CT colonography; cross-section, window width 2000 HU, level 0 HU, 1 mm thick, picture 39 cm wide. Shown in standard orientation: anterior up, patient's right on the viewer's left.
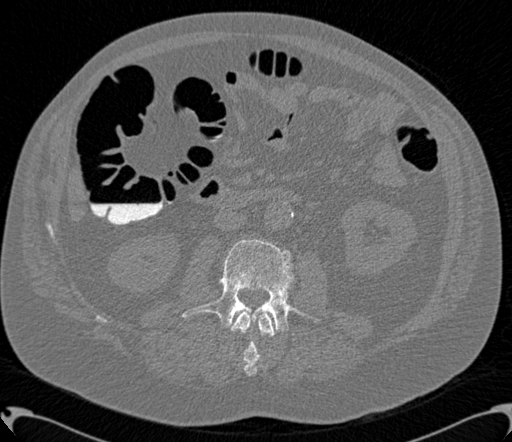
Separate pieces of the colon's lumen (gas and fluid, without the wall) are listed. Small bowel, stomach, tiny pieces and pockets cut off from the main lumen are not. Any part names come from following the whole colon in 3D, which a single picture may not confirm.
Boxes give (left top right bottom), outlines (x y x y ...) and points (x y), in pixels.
Patient supine (lying on the back): fluid settles along the back wall.
Level: about 4 cm above the top of the iliac crests. The open lumen of the colon shows in 10 places.
Ascending colon near the cecum, on the patient's right, at outline (129 66 148 72 153 83 152 98 144 107 144 114 137 114 142 123 137 134 127 135 121 124 115 125 119 145 98 154 120 153 123 161 97 165 116 169 100 185 108 186 123 167 129 166 134 174 122 188 129 190 141 176 153 179 163 202 154 214 114 224 93 211 77 132 82 114 104 78 108 76 118 84 115 73): 3.2 cm wide, about 15% fluid, tagged (840 HU), up to 20 mm deep, fluid at (91 199 163 224). Hepatic flexure, on the patient's right, at (163 181 174 200): 0.7 cm wide, filled with gas. Transverse colon, on the patient's right, at outline (188 78 205 81 211 87 210 94 218 95 219 98 216 101 223 104 225 111 222 117 216 120 201 121 194 109 177 103 174 98 177 86): 2.2 cm wide, filled with gas. Hepatic flexure, on the patient's right, at (180 163 198 180): 0.9 cm wide, filled with gas. Transverse colon running into the hepatic flexure, on the patient's right, at (188 147 212 166): 1.4 cm wide, filled with gas. Transverse colon near the hepatic flexure, on the patient's right, at (201 127 221 135): 0.7 cm wide, gas only. Transverse colon, near the midline, at (259 50 272 74): 1.0 cm wide, gas only. Transverse colon, near the midline, at (276 53 286 76): 0.7 cm wide, gas-filled, no fluid. Transverse colon, on the patient's left, at (289 58 300 74): 0.8 cm wide, no fluid. Descending colon, on the patient's left, at (398 127 436 169): 2.1 cm wide, gas-filled, no fluid.